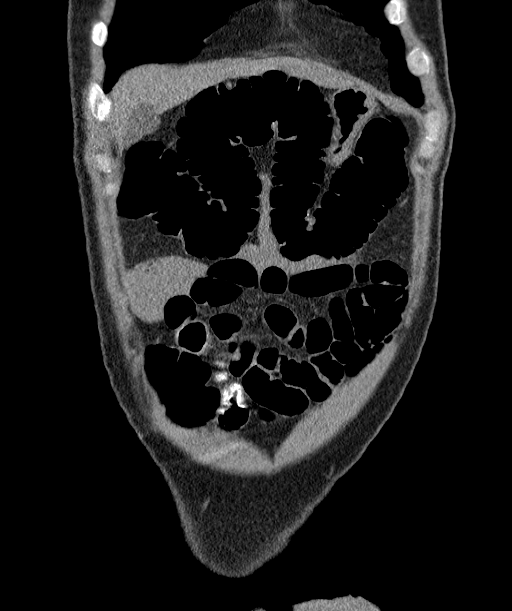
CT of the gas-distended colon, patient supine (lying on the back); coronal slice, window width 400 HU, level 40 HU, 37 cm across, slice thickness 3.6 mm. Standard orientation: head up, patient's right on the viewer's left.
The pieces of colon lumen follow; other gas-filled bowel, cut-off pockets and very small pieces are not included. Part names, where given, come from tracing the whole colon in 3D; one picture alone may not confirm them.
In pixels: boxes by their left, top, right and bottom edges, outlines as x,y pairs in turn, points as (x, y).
The open lumen of the colon shows in 2 places.
1. Transverse colon running into the right colic (hepatic) flexure, across the midline: outline (269,72,281,73,285,85,294,79,297,93,308,82,329,119,316,158,320,177,309,183,316,190,302,216,305,233,315,230,315,213,325,209,328,193,343,196,331,185,338,170,347,172,345,162,354,157,367,164,356,150,370,122,382,119,401,129,406,183,391,195,393,204,379,201,385,213,370,217,375,226,359,246,337,256,312,252,291,258,281,252,289,239,279,242,275,233,272,211,279,206,272,205,272,194,287,183,275,183,281,175,273,171,284,161,276,155,293,151,277,145,302,136,279,135,276,117,268,122,272,134,269,130,263,143,249,145,240,134,233,136,237,140,226,137,231,148,246,150,236,158,251,160,247,170,259,183,258,193,250,194,257,203,248,207,255,222,234,253,223,255,219,246,215,257,191,253,182,226,175,234,159,227,154,218,159,207,137,216,121,212,118,199,129,186,131,151,158,142,157,159,170,151,183,160,184,169,174,174,188,177,194,193,206,195,208,207,215,201,227,214,225,198,205,188,202,173,191,172,188,162,197,158,180,154,178,141,189,138,179,134,178,125,183,118,199,121,187,107,200,93,213,88,219,98,220,85,231,91,240,80,253,90,251,78,264,81); 3.4 cm wide; filled with gas.
2. Cecum, on the patient's right: outline (154,347,176,351,171,364,171,376,182,354,194,356,208,367,208,376,201,386,217,395,211,414,196,422,182,421,177,417,166,399,165,391,160,390,154,382,147,364,148,351); 2.8 cm wide; gas only.